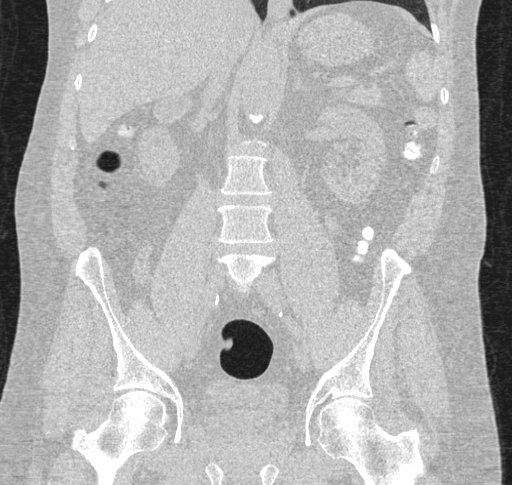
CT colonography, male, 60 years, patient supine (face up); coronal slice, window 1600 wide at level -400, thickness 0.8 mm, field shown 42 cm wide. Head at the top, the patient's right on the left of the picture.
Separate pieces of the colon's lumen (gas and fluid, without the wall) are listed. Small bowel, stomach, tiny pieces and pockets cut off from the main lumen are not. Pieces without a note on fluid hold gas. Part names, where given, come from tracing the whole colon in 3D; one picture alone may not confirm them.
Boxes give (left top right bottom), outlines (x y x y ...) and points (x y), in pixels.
Colon lumen: 3 pieces.
Ascending colon, on the patient's right, at (98 152 118 171): 1.5 cm wide. Upper rectum or lowest sigmoid colon, near the midline, at (220 320 272 378): 3.3 cm wide. Junction of the sigmoid and descending colon, on the patient's left, at outline (365 227 370 227 373 230 373 237 367 241 366 252 359 253 356 250 356 247 363 238 361 231): 1.0 cm wide, fluid-filled, almost no gas, tagged bright, near 730 HU.